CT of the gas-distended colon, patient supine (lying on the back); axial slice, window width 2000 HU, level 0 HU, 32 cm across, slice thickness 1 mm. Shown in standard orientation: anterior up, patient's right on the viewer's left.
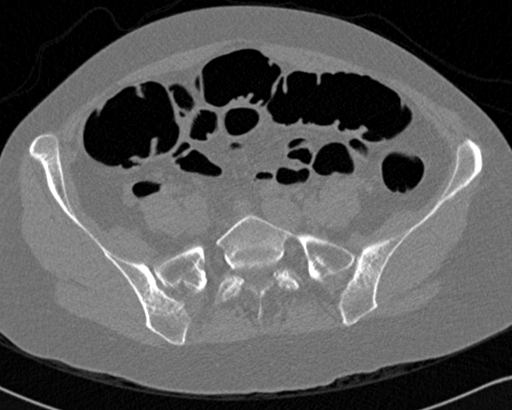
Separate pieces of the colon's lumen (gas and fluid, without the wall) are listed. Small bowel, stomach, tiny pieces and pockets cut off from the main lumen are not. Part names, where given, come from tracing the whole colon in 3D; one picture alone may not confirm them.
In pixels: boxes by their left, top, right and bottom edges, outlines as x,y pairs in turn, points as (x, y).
Height: about 4 cm below the iliac crests. The open lumen of the colon shows in 5 places.
Ascending colon near the cecum, on the patient's right, at (l=84, t=82, r=178, b=167): 3.5 cm wide, filled with gas. Cecum, on the patient's right, at (l=170, t=85, r=191, b=108): 0.8 cm wide, gas-filled, no fluid. Transverse colon, near the midline, at (l=203, t=49, r=279, b=105): 2.7 cm wide, gas only. Transverse colon, on the patient's left, at (l=267, t=72, r=410, b=140): 3.1 cm wide, gas only. Junction of the sigmoid and descending colon, on the patient's left, at (l=382, t=154, r=422, b=191): 1.9 cm wide, no fluid.